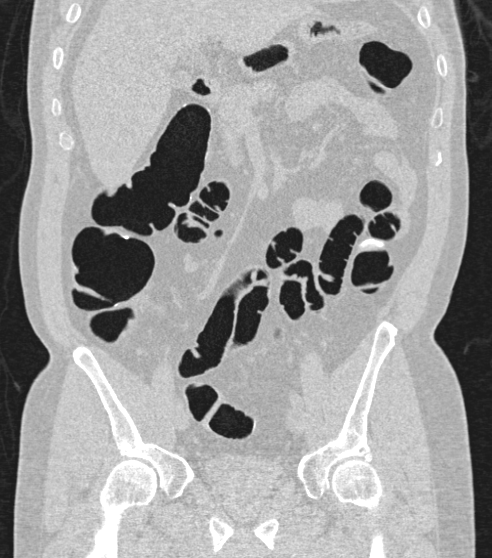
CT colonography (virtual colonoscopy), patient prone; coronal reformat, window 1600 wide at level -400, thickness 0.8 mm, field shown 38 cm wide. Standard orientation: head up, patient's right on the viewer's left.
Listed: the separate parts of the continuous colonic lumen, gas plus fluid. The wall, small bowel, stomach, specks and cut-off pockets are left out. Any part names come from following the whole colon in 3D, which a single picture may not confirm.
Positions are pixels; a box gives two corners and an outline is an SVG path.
The open lumen of the colon shows in 7 places.
| Part | Side | Place | Width | Content |
| --- | --- | --- | --- | --- |
| cecum-ascending junction | on the patient's right | x1=72 y1=227 x2=153 y2=309 | 4.7 cm | gas only |
| cecum | on the patient's right | outline M126 308L130 309L131 315L126 318V323L115 339L108 341L93 331L91 327V320L97 314Z | 2.1 cm | no fluid |
| transverse colon running into the hepatic flexure | on the patient's right | outline M192 104L206 111L209 130L203 167L187 202L180 206L169 201L166 204L174 211L171 220L161 229L149 222L148 234L122 224L98 223L92 215L95 200L103 194L113 197L124 184L130 189L134 174L151 165V156L170 122Z | 3.9 cm | filled with gas |
| sigmoid colon | on the patient's right | outline M205 385L209 386L216 393V398L202 418L200 420H197L190 409L189 399L186 390L190 386L191 388H197Z | 1.8 cm | gas only |
| sigmoid colon | near the midline | x1=209 y1=404 x2=252 y2=437 | 2.1 cm | no fluid |
| descending colon | on the patient's left | x1=352 y1=252 x2=392 y2=285 | 2.5 cm | gas only |
| left colic (splenic) flexure | on the patient's left | x1=360 y1=42 x2=411 y2=87 | 2.6 cm | gas-filled, no fluid |